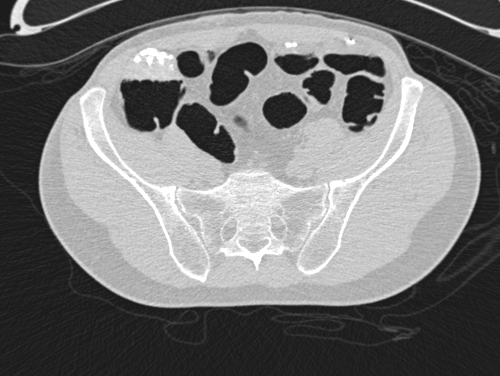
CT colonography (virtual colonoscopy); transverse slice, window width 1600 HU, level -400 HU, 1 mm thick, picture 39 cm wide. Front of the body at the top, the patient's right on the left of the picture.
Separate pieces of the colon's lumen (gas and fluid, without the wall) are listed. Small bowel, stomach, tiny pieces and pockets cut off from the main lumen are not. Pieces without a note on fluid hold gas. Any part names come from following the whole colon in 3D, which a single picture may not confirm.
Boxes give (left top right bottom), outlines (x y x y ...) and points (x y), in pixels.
Patient prone (face down): fluid settles along the front wall.
The slice lies about 7 cm below the iliac crests. 3 separate pieces of colon lumen.
| Part | Side | Place | Width | Content |
| --- | --- | --- | --- | --- |
| cecum | on the patient's right | (121 49 184 130) | 4.5 cm | 40% of it is fluid, near 180 HU, up to 27 mm deep, fluid at (123 49 180 82) |
| sigmoid colon | near the midline | outline (246 43 254 43 262 48 266 55 264 66 255 74 244 69 243 74 247 77 244 89 227 103 214 103 210 98 212 93 210 86 213 83 212 76 219 57 230 48) | 2.5 cm | gas |
| sigmoid colon | on the patient's left | outline (356 76 363 76 383 86 381 90 382 95 374 93 372 96 374 99 382 100 379 111 368 113 365 116 367 123 356 131 350 127 355 127 358 124 353 121 345 121 343 118 343 107 345 98 348 95 348 82) | 2.2 cm | gas |